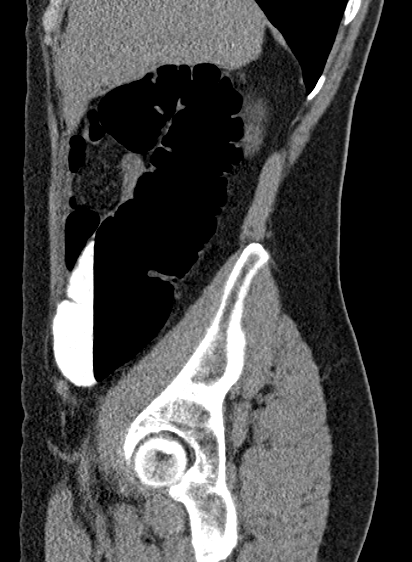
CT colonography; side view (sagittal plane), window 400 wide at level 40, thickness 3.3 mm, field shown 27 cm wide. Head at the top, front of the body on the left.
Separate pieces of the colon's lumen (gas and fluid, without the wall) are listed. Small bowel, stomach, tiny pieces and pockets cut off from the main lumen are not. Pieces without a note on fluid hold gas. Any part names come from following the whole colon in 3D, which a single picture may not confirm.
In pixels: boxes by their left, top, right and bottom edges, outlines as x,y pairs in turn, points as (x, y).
Position: prone, as the fluid layers on the anterior side.
The plane lies 8 cm right of the midline. Colon lumen: one piece.
1. Stretch from the hepatic flexure to the cecum: outline (202,64,215,67,215,83,226,79,238,97,237,110,227,116,238,120,238,134,225,143,239,156,216,175,224,180,224,198,212,214,213,231,181,274,146,269,148,280,171,287,168,312,152,336,99,379,72,381,60,327,72,269,105,221,117,219,120,207,137,200,143,176,163,171,153,162,159,148,177,152,163,141,189,105,179,94,169,117,159,102,151,105,163,123,145,150,130,149,109,132,100,108,122,86,144,79,157,86,160,68,186,67,193,82); 6.0 cm wide; about 15% fluid, contrast-tagged, about 320 HU, up to 24 mm deep, fluid at (l=60, t=241, r=95, b=381).